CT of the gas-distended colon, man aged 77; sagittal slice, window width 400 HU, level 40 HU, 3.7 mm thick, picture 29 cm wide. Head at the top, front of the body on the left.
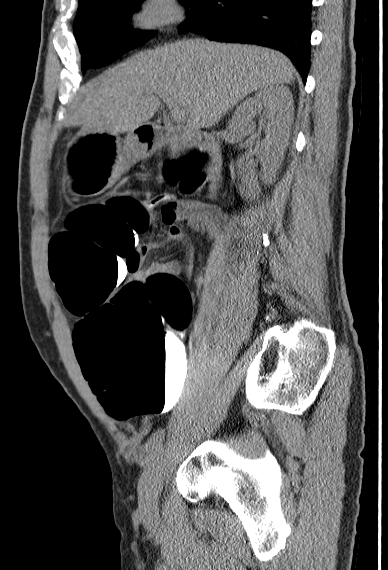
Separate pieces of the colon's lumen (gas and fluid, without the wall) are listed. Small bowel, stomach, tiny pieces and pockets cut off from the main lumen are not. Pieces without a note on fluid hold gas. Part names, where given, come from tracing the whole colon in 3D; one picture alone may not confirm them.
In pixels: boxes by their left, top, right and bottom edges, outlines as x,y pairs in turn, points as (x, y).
The fluid lies against the posterior wall of the bowel, so the patient is supine.
The plane lies 5 cm right of the midline. 4 separate pieces of colon lumen.
1. Transverse colon near the right colic (hepatic) flexure: outline (119,199,139,206,146,217,145,225,137,230,120,217,137,236,136,243,124,254,86,235,92,245,119,258,126,272,102,302,87,310,78,308,75,313,65,304,51,276,50,242,62,233,81,237,69,225,73,214,90,207,108,207); 4.4 cm wide; under 5% fluid, tagged (1780 HU), up to 8 mm deep, fluid at (l=116, t=258, r=126, b=283).
2. Cecum: (l=73, t=283, r=186, b=418); 6.1 cm wide; fluid fills about 15%, tagged bright, near 1100 HU, up to 20 mm deep, fluid at (l=160, t=334, r=186, b=412).
3. Ascending colon near the cecum: (l=147, t=275, r=190, b=327); 2.5 cm wide.
4. Right colic (hepatic) flexure: outline (186,166,197,171,197,174,201,178,201,180,190,189,184,188,181,184,181,176,176,177,174,172,172,175,169,174,171,168,175,167,175,174,177,175,178,171,182,167); 1.3 cm wide.